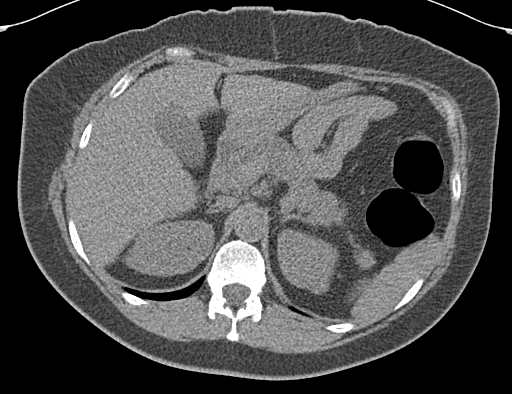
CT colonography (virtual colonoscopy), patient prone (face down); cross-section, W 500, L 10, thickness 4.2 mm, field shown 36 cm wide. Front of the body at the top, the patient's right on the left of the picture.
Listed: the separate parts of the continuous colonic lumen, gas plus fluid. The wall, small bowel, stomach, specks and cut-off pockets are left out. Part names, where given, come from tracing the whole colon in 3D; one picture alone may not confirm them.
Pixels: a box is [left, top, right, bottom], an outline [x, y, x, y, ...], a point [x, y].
Level: about 16 cm above the iliac crests. The open lumen of the colon shows in 2 places.
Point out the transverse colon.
On the patient's left, [395, 137, 441, 191], 3.1 cm wide, a little fluid, up to 4 mm deep, fluid at [412, 137, 425, 141].
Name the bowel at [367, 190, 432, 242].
Descending colon near the left colic (splenic) flexure, 3.1 cm wide, filled with gas.